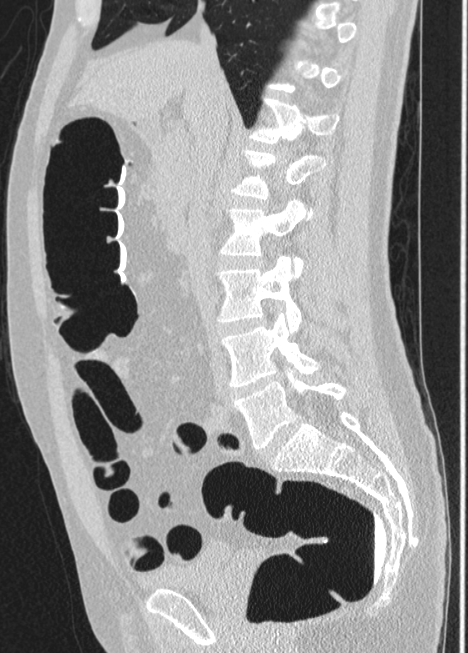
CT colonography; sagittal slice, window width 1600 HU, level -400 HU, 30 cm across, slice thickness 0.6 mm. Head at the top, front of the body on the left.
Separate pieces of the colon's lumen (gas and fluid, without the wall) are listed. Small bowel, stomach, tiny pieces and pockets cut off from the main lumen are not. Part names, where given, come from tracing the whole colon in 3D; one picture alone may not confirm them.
In pixels: boxes by their left, top, right and bottom edges, outlines as x,y pairs in turn, points as (x, y).
Position: supine (lying on the back), as the fluid layers on the back side.
The plane lies 2 cm right of the midline. 2 separate pieces of colon lumen.
| Part | Place | Width | Content |
| --- | --- | --- | --- |
| transverse colon near the right colic (hepatic) flexure | (l=43, t=117, r=137, b=351) | 5.1 cm | 5% of it is fluid, contrast-tagged, about 1740 HU, up to 8 mm deep, fluid at (l=116, t=170, r=125, b=208), (l=116, t=215, r=123, b=235) and (l=115, t=245, r=126, b=281) |
| stretch from the rectum to the sigmoid colon | outline (231,462,257,468,273,477,277,496,284,482,313,482,376,514,384,531,385,551,377,581,365,595,350,601,329,588,327,592,339,603,330,611,293,621,250,621,248,602,261,564,282,554,303,564,297,549,330,541,326,535,304,537,292,530,273,537,250,531,244,525,246,512,241,510,234,518,231,503,222,509,222,515,212,516,204,501,203,483,212,469) | 4.0 cm | about 5% fluid, tagged bright, near 1050 HU, up to 9 mm deep, fluid at (l=372, t=514, r=385, b=585) |